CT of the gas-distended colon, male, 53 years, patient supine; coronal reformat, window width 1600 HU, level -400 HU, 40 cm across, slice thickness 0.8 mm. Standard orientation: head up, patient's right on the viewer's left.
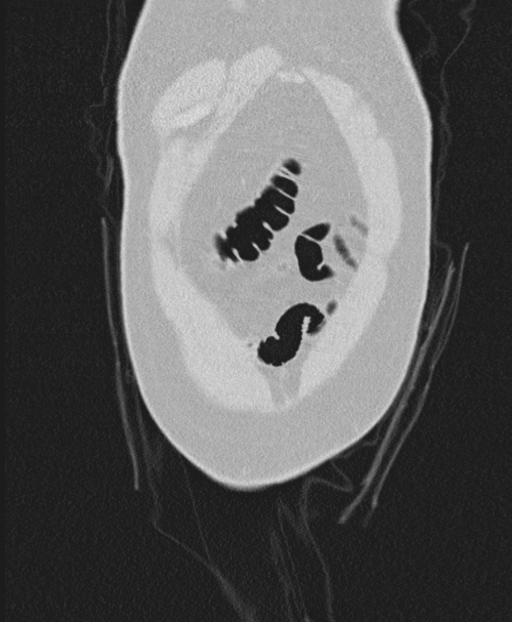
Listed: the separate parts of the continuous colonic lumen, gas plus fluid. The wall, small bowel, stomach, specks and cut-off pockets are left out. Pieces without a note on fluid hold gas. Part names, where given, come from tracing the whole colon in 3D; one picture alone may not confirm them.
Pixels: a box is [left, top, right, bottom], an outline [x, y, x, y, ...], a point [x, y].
The open lumen of the colon shows in 3 places.
1. Transverse colon, near the midline: outline [269, 188, 292, 201, 291, 212, 273, 205, 288, 218, 286, 223, 280, 229, 274, 230, 267, 221, 261, 222, 271, 234, 271, 238, 267, 239, 269, 244, 264, 249, 251, 242, 258, 253, 254, 259, 242, 258, 235, 247, 230, 249, 235, 260, 221, 254, 218, 239, 225, 241, 229, 227, 234, 229, 238, 224, 237, 215, 253, 208]; 2.0 cm wide.
2. Transverse colon, near the midline: outline [276, 176, 286, 178, 294, 183, 296, 186, 296, 192, 294, 196, 291, 196, 281, 188, 276, 187, 273, 181]; 1.1 cm wide.
3. Transverse colon, on the patient's left: [286, 162, 298, 173]; 0.7 cm wide.